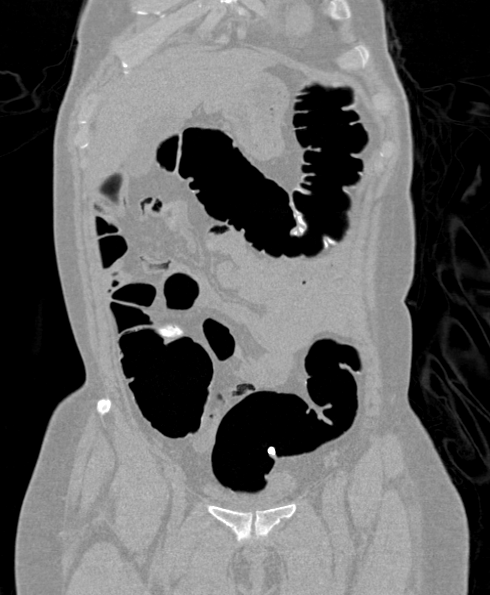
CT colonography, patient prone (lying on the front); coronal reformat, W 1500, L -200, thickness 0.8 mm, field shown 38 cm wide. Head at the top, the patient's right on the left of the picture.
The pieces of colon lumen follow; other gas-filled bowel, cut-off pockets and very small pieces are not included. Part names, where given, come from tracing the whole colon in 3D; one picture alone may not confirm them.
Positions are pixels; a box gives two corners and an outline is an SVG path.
4 separate pieces of colon lumen.
1. Cecum, on the patient's right: x1=119 y1=327 x2=212 y2=437; 5.7 cm wide; a little fluid, contrast-tagged, about 540 HU, fluid at x1=156 y1=327 x2=181 y2=336.
2. Transverse colon running into the right colic (hepatic) flexure, on the patient's right: x1=157 y1=136 x2=177 y2=170; 1.5 cm wide; no fluid.
3. Transverse colon, across the midline: outline M316 85L350 90V102L340 109L353 111L358 118L348 124L359 123L365 131L366 142L349 154L362 167L357 180L341 186L349 203L340 238L315 254L275 256L253 246L243 227L207 212L196 195L200 189L190 186L194 177L179 172L183 132H222L264 178L281 187L295 222L291 237L303 224L295 217L292 194L315 175L303 171L311 163L304 154L322 151L298 140L296 130L307 126H295L294 116L310 111L295 105Z; 4.8 cm wide; under 5% fluid, near 180 HU, fluid at x1=292 y1=203 x2=307 y2=237 and x1=322 y1=235 x2=336 y2=245.
4. Sigmoid colon, on the patient's left: outline M320 340H331L356 351L357 370L344 362L337 364L352 376L356 387V409L349 427L307 452L278 456L275 448L269 446L266 452L273 463L263 474L265 483L259 490H233L224 485L212 465L217 431L225 415L248 395L259 391L294 394L304 401L307 415L313 410L318 420L333 424L323 413L333 405L329 401L318 405L307 387L311 376L305 359L313 344Z; 4.4 cm wide; gas, with bright residue at its wall.